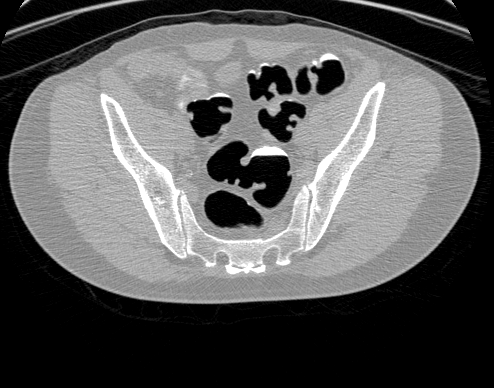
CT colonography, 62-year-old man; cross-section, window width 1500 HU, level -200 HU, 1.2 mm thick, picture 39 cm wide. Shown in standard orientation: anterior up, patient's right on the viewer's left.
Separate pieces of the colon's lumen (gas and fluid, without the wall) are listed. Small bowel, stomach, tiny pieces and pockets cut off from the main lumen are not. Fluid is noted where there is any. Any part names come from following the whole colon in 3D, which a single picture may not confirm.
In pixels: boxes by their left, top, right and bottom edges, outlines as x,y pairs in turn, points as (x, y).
Position: prone (lying on the front), as the fluid layers on the anterior side.
Level: about 9 cm below the iliac crests. Colon lumen: 7 pieces.
Colonic loop, on the patient's right, at (l=188, t=93, r=231, b=136): 2.1 cm wide, about 10% fluid, tagged (510 HU), up to 6 mm deep, fluid at (l=202, t=93, r=227, b=100). Colonic loop, near the midline, at (l=205, t=191, r=261, b=226): 2.6 cm wide. Colonic loop, across the midline, at outline (233,142,241,142,247,147,246,153,239,158,240,165,244,167,254,157,253,153,263,147,277,148,286,154,289,166,286,175,290,181,283,196,273,206,263,205,254,198,256,191,266,188,264,181,253,181,250,186,243,187,239,185,241,181,238,177,230,183,227,178,217,180,209,174,208,161,217,151): 2.8 cm wide, about 10% fluid, contrast-tagged, about 1180 HU, up to 9 mm deep, fluid at (l=253, t=147, r=286, b=157). Colonic loop, near the midline, at outline (265,66,270,68,278,66,284,69,290,81,291,91,279,93,276,82,271,81,266,90,273,95,268,99,264,94,262,94,253,99,250,94,251,88,248,76,252,74,254,78,258,80,262,75,262,68): 1.2 cm wide, gas-filled; some tagged residue lies along the wall. Colonic loop, on the patient's left, at outline (286,101,302,105,304,107,304,113,302,117,296,113,291,113,287,117,290,122,295,123,294,126,289,123,285,125,284,128,290,133,290,137,284,141,282,139,278,139,271,133,269,128,262,126,259,120,259,112,264,109,270,117,274,118,282,110,281,104): 1.3 cm wide. Colonic loop, on the patient's left, at (l=296, t=68, r=309, b=93): 1.1 cm wide. Colonic loop, on the patient's left, at outline (325,54,331,54,337,57,343,73,343,79,338,85,329,91,321,93,317,90,319,76,311,69,313,67,313,62,319,60): 1.9 cm wide, 20% of it is fluid, contrast-tagged, about 880 HU, fluid at (l=313, t=54, r=337, b=66).